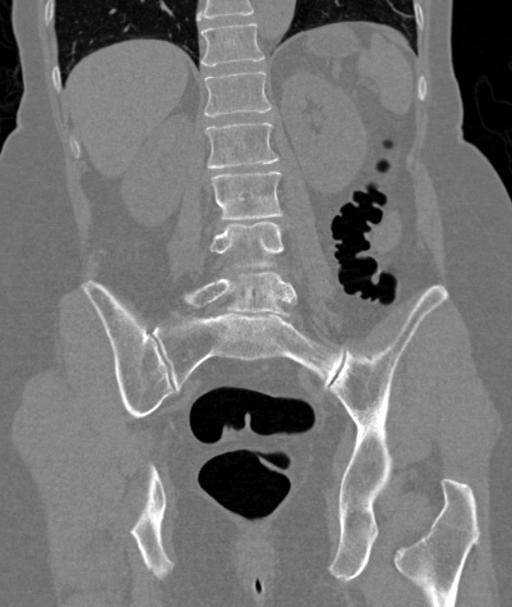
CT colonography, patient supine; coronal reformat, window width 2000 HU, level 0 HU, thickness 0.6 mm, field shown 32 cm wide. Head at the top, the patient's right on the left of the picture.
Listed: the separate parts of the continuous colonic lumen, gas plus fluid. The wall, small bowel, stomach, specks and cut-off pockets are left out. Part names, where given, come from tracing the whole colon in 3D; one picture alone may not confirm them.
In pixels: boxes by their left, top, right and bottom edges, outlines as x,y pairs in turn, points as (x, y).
4 separate pieces of colon lumen.
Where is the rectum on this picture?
Near the midline, (l=199, t=451, r=289, b=518), 3.5 cm wide, gas-filled, no fluid; rectum near the sigmoid colon, near the midline, (l=261, t=455, r=288, b=468), 0.7 cm wide, filled with gas.
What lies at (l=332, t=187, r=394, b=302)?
Descending colon near the sigmoid colon, 1.8 cm wide, no fluid.
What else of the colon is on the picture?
Sigmoid colon near the rectum, across the midline, (l=190, t=388, r=313, b=442), 2.2 cm wide, no fluid.